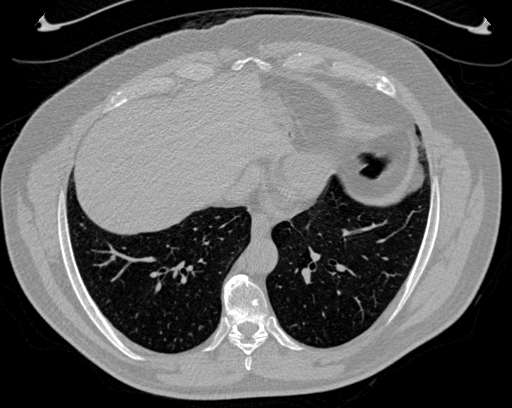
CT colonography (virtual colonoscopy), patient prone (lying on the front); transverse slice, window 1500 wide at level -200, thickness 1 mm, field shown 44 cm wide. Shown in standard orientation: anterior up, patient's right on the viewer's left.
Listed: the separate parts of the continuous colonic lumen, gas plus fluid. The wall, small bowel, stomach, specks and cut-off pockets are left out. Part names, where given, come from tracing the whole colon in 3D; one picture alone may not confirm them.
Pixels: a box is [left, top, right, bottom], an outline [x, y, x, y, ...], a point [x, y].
The slice lies about 26 cm above the top of the iliac crests. Colon lumen: one piece.
1. Colon, on the patient's left: outline [366, 155, 372, 156, 371, 157, 373, 159, 382, 161, 384, 164, 379, 173, 374, 177, 369, 177, 361, 173, 361, 171, 369, 165, 369, 163, 366, 161, 364, 157]; 1.2 cm wide; gas-filled, no fluid.
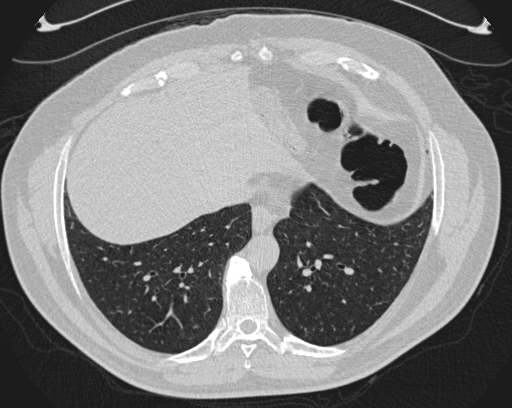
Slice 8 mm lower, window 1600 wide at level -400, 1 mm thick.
The open lumen of the colon shows in 3 places.
1. Colon, on the patient's left: [308, 99, 341, 130]; 2.1 cm wide; filled with gas.
2. Colon, on the patient's left: [341, 135, 406, 209]; 3.1 cm wide; no fluid.
3. Colon, on the patient's left: [349, 127, 361, 134]; 0.6 cm wide; gas only.
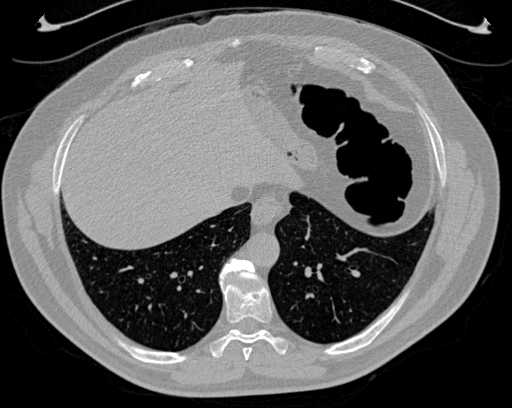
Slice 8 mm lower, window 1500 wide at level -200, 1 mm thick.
The open lumen of the colon shows in one place.
1. Colon, on the patient's left: outline [306, 85, 337, 89, 347, 98, 355, 99, 363, 112, 387, 130, 387, 136, 380, 142, 390, 141, 403, 148, 410, 160, 411, 184, 404, 198, 396, 197, 403, 202, 403, 209, 395, 220, 373, 224, 369, 214, 355, 210, 348, 202, 347, 187, 369, 178, 350, 177, 338, 168, 337, 150, 349, 142, 336, 142, 344, 121, 329, 136, 319, 134, 304, 122, 305, 104, 300, 95]; 3.9 cm wide; gas-filled, no fluid.